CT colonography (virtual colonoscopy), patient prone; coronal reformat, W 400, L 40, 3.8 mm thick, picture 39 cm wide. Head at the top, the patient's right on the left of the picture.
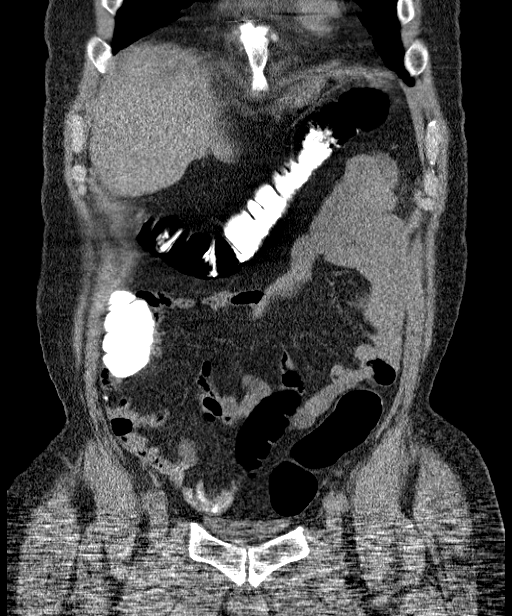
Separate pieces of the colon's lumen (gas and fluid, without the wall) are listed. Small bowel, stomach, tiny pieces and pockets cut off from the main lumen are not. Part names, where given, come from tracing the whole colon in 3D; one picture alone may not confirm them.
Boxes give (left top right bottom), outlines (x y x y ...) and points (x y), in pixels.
Colon lumen: 5 pieces.
1. Colonic loop, on the patient's right: (104 291 152 376); 3.4 cm wide; filled with fluid, tagged bright, near 1360 HU.
2. Colonic loop, across the midline: outline (355 91 380 98 384 105 382 118 376 124 356 124 337 146 330 148 245 261 221 276 201 277 171 261 167 257 169 251 153 250 151 233 167 222 178 224 180 238 225 239 226 221 245 211 260 187 275 186 274 174 288 169 289 162 299 160 309 124); 3.1 cm wide; 60% of it is fluid, contrast-tagged, about 1160 HU, fluid at outline (333 116 344 136 321 162 309 165 316 167 302 186 283 192 290 201 256 251 240 263 222 259 214 266 223 274 205 276 209 267 199 264 202 248 217 239 216 256 230 255 223 254 231 253 223 239 226 221 245 211 261 187 289 176 289 165 301 162 291 161 301 160 309 124).
3. Colonic loop, near the midline: outline (287 396 293 399 290 401 289 411 279 412 285 420 280 426 279 433 273 439 265 439 269 445 262 456 252 457 255 465 249 465 246 461 247 458 239 448 240 438 246 425 265 400); 2.3 cm wide; no fluid.
4. Colonic loop, on the patient's left: (272 470 316 515); 2.3 cm wide; no fluid.
5. Colonic loop, on the patient's left: outline (353 392 368 392 378 398 380 412 374 424 365 430 360 441 343 449 331 463 319 466 302 463 296 457 296 447 336 412 344 396); 3.0 cm wide; filled with gas.